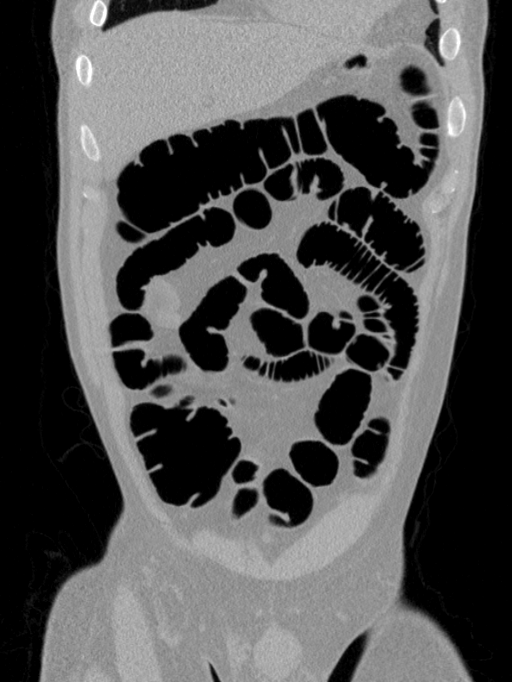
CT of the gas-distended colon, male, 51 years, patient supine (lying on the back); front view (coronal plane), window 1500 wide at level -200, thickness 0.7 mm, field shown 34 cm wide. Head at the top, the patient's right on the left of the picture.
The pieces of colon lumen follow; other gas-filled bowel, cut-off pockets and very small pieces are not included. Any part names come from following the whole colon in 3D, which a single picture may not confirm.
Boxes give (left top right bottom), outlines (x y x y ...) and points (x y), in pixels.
The open lumen of the colon shows in 10 places.
1. Transverse colon running into the hepatic flexure, on the patient's right: outline (261 119 290 119 298 150 294 150 286 127 281 124 289 156 269 167 258 147 265 168 260 180 246 182 240 172 241 186 235 189 230 185 226 194 218 189 215 198 208 191 208 200 200 201 195 211 170 220 158 230 149 232 131 222 119 204 118 181 129 164 144 166 140 155 147 146 163 140 172 155 169 138 177 134 189 138 197 148 197 131 211 133 212 127 224 126 228 120 235 121 243 130 248 121); 4.4 cm wide; filled with gas.
2. Ascending colon near the hepatic flexure, on the patient's right: (118 223 142 241); 0.9 cm wide; no fluid.
3. Cecum, on the patient's right: (131 403 239 506); 4.5 cm wide; gas only.
4. Transverse colon, on the patient's left: (298 111 325 154); 1.4 cm wide; gas only.
5. Transverse colon, on the patient's left: outline (340 96 353 96 382 107 383 113 375 119 378 123 384 118 392 121 398 140 395 147 408 148 411 162 422 169 424 162 432 162 426 180 415 192 409 188 406 197 395 197 385 191 386 181 382 180 378 187 372 185 358 168 337 153 330 142 326 120 320 118 317 108); 3.4 cm wide; filled with gas.
6. Sigmoid colon, on the patient's left: outline (377 419 384 421 388 427 387 431 384 433 386 438 384 450 380 460 374 465 373 469 367 474 360 476 356 474 355 462 357 461 366 465 368 465 369 462 366 458 354 455 352 450 353 446 356 439 365 431 370 431 379 436 382 433 380 430 369 425 372 420); 1.8 cm wide; no fluid.
7. Splenic flexure, on the patient's left: (402 68 425 93); 1.3 cm wide; gas only.
8. Transverse colon near the splenic flexure, on the patient's left: (413 104 437 128); 1.3 cm wide; gas-filled, no fluid.
9. Transverse colon near the splenic flexure, on the patient's left: (421 134 436 145); 0.8 cm wide; filled with gas.
10. Transverse colon, on the patient's left: (421 149 436 160); 0.6 cm wide; gas only.